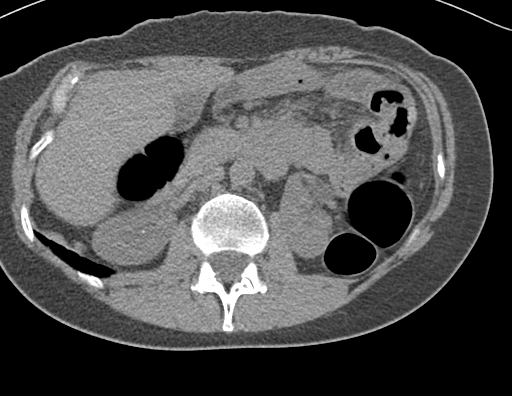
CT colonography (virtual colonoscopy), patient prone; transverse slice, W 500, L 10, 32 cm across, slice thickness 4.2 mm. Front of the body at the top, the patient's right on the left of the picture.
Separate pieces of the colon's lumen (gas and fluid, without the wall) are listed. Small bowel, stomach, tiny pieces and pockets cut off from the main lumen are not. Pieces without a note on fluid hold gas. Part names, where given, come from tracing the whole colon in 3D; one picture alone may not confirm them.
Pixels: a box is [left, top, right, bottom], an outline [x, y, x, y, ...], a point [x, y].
Level: about 8 cm above the top of the iliac crests. The open lumen of the colon shows in 3 places.
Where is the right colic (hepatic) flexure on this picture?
On the patient's right, outline [165, 139, 173, 141, 180, 154, 172, 175, 168, 178, 158, 168, 163, 179, 160, 186, 153, 184, 154, 189, 147, 196, 135, 198, 127, 196, 121, 189, 123, 170, 129, 162, 133, 162, 141, 155, 157, 167, 147, 149, 154, 143], 2.1 cm wide.
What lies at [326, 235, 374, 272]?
Descending colon, 2.3 cm wide.
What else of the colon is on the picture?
Transverse colon, on the patient's left, [352, 182, 410, 245], 3.3 cm wide.
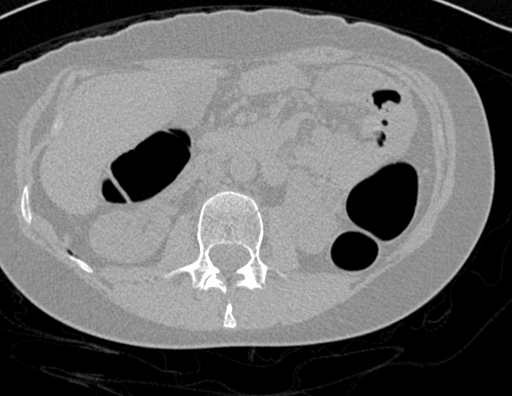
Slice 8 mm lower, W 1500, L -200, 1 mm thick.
The open lumen of the colon shows in 4 places.
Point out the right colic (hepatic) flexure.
On the patient's right, [103, 180, 125, 202], 0.8 cm wide; on the patient's right, outline [170, 130, 179, 130, 188, 137, 187, 161, 159, 191, 144, 199, 132, 200, 114, 175, 111, 168, 113, 162, 158, 132, 173, 135], 3.1 cm wide.
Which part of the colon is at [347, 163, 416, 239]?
Transverse colon, 3.8 cm wide.
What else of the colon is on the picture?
Descending colon, on the patient's left, [331, 232, 377, 269], 2.3 cm wide.
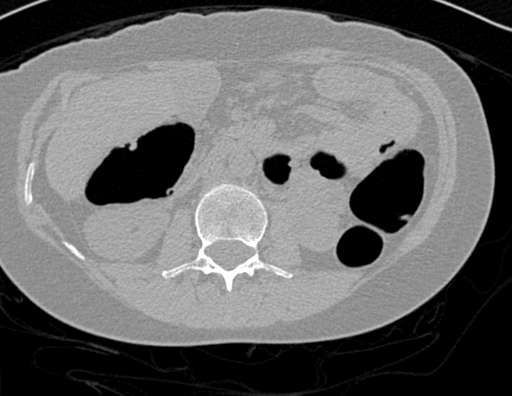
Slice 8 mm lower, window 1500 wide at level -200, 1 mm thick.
Colon lumen: 3 pieces.
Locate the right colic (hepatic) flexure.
On the patient's right, outline [178, 123, 192, 129, 193, 147, 164, 196, 103, 204, 89, 200, 86, 194, 89, 180, 114, 149, 128, 145, 132, 152, 142, 136], 3.2 cm wide.
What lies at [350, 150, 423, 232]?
Transverse colon, 3.4 cm wide.
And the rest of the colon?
Descending colon, on the patient's left, [337, 226, 382, 266], 2.4 cm wide.